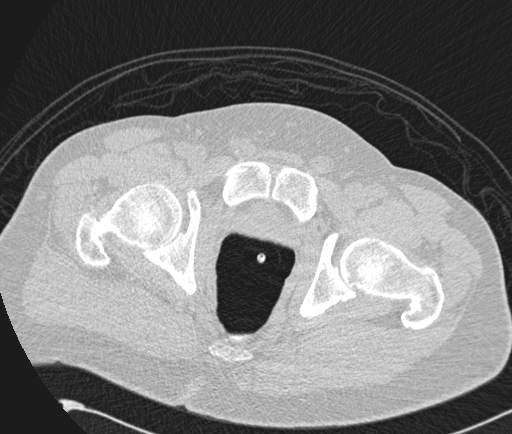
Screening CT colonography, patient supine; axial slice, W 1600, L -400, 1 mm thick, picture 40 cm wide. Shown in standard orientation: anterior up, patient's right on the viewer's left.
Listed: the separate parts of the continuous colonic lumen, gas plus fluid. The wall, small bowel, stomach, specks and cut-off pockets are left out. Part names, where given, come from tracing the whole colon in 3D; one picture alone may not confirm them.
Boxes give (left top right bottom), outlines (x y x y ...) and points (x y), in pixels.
The slice lies about 16 cm below the top of the iliac crests. Colon lumen: one piece.
| Part | Side | Place | Width | Content |
| --- | --- | --- | --- | --- |
| rectum | near the midline | (216 234 294 340) | 5.2 cm | a little fluid, about 190 HU, up to 6 mm deep, fluid at (230 333 249 340) |